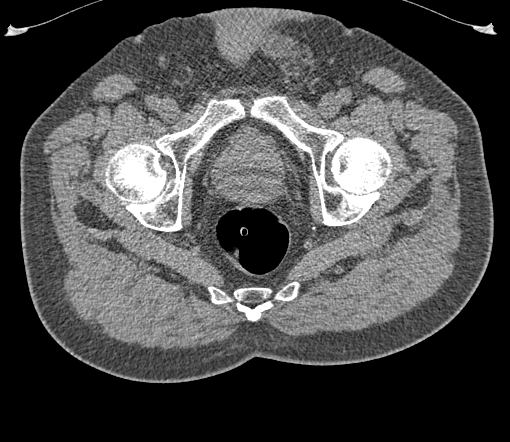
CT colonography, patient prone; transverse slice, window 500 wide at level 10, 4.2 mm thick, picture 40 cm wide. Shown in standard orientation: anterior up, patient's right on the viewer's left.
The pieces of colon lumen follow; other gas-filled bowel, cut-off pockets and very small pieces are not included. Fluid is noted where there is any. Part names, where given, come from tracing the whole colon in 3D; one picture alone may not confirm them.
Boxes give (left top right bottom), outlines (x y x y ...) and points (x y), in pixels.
Height: about 12 cm below the iliac crests. The open lumen of the colon shows in one place.
| Part | Side | Place | Width |
| --- | --- | --- | --- |
| rectum | near the midline | outline (257 209 269 213 274 217 272 220 282 225 287 232 287 243 282 257 274 267 263 272 254 272 245 267 241 261 241 248 237 238 226 245 218 229 227 215 236 211 253 212) | 3.6 cm |